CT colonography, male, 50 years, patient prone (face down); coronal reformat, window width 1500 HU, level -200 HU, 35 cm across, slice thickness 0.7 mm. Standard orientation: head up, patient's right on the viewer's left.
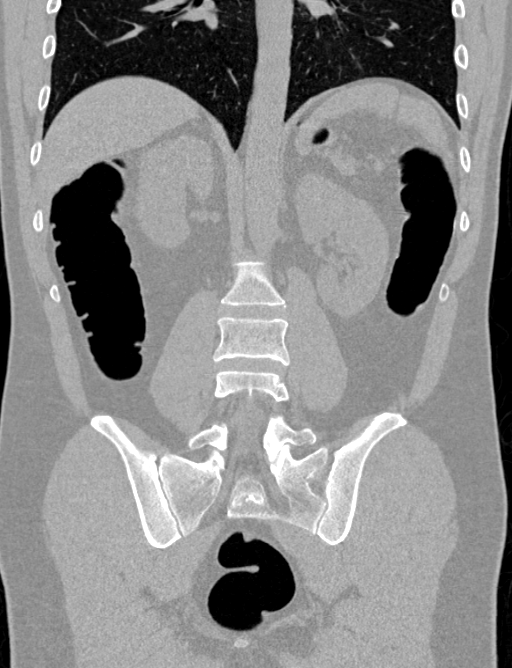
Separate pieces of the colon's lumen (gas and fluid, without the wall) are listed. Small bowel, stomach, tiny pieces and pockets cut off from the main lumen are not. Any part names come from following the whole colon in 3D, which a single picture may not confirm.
Pixels: a box is [left, top, right, bottom], an outline [x, y, x, y, ...], a point [x, y].
Colon lumen: 3 pieces.
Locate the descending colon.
On the patient's left, outline [417, 148, 439, 159, 451, 186, 455, 211, 448, 246, 426, 298, 412, 312, 401, 314, 389, 306, 387, 289, 400, 256, 403, 227, 411, 217, 401, 198, 408, 184, 402, 181, 401, 160], 3.3 cm wide, filled with gas.
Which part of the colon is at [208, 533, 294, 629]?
Rectum near the sigmoid colon, 3.7 cm wide, gas only.
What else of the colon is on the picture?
Hepatic flexure running into the ascending colon, on the patient's right, outline [98, 163, 115, 169, 121, 179, 121, 193, 109, 217, 124, 236, 144, 318, 143, 338, 132, 344, 139, 347, 139, 368, 121, 379, 107, 375, 91, 351, 89, 337, 93, 332, 86, 331, 82, 321, 89, 314, 77, 314, 68, 286, 76, 281, 65, 280, 65, 266, 57, 261, 56, 250, 61, 241, 55, 240, 56, 223, 50, 219, 56, 194], 4.5 cm wide, gas-filled, no fluid.